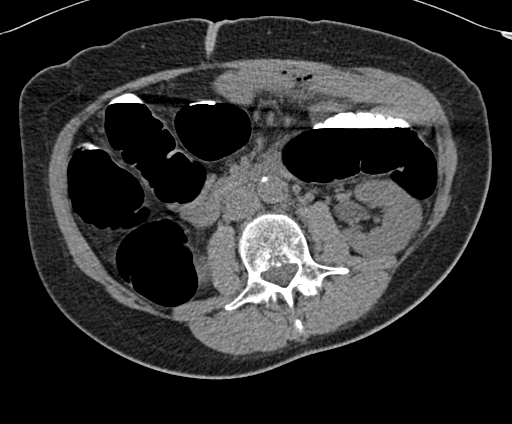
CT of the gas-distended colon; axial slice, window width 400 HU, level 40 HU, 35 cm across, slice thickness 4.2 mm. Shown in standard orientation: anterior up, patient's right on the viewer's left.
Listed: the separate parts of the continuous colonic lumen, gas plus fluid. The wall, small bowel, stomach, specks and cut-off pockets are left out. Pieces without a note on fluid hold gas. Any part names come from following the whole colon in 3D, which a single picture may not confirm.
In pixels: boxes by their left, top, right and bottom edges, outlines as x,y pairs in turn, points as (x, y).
Patient prone (lying on the front): fluid settles along the front wall.
Height: about 5 cm above the top of the iliac crests. Colon lumen: 5 pieces.
1. Colon, on the patient's right: outline (88,146,97,147,110,162,129,174,141,190,140,203,131,204,125,219,116,224,99,225,101,218,96,215,87,221,83,218,85,212,73,205,76,194,70,189,70,163,85,153); 3.6 cm wide; a little fluid, tagged (250 HU), up to 4 mm deep, fluid at (l=86, t=146, r=97, b=151).
2. Colon, on the patient's right: outline (123,95,139,99,150,116,160,123,159,133,166,131,173,140,173,147,163,155,165,163,180,154,188,161,192,178,196,177,196,167,201,169,201,182,190,199,161,199,137,166,139,162,126,160,125,149,111,143,106,126,107,110,112,100); 3.1 cm wide; 5% of it is fluid, tagged bright, near 680 HU, up to 8 mm deep, fluid at (l=110, t=95, r=141, b=105).
3. Colon, on the patient's right: (l=118, t=222, r=195, b=304); 4.0 cm wide.
4. Colon, on the patient's right: (l=176, t=101, r=249, b=159); 3.7 cm wide; under 5% fluid, tagged bright, near 410 HU, up to 3 mm deep, fluid at (l=201, t=101, r=215, b=105).
5. Colon, on the patient's left: outline (342,113,371,114,404,123,405,130,433,158,435,175,430,192,415,195,395,176,404,173,405,163,369,172,363,169,362,156,357,160,356,172,329,180,307,180,292,171,286,158,291,143); 3.7 cm wide; fluid fills about 15%, tagged bright, near 900 HU, up to 12 mm deep, fluid at (l=314, t=113, r=407, b=130).
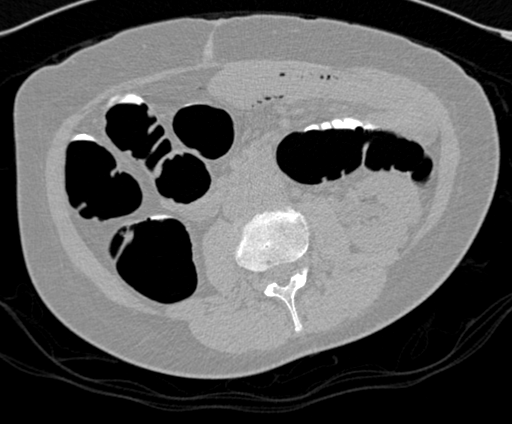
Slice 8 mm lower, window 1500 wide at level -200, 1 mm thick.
The open lumen of the colon shows in 7 places.
1. Colon, on the patient's right: (l=66, t=134, r=141, b=219); 3.1 cm wide; under 5% fluid, contrast-tagged, about 870 HU, up to 5 mm deep, fluid at (l=73, t=134, r=93, b=141).
2. Colon, on the patient's right: outline (126,95,141,98,147,108,146,115,155,118,147,127,148,135,158,126,163,130,148,153,152,154,164,140,169,142,169,151,162,155,151,169,146,164,146,157,133,156,132,150,128,148,120,149,107,134,106,114,112,107,111,100); 2.8 cm wide; fluid fills about 10%, tagged (620 HU), up to 8 mm deep, fluid at (l=111, t=95, r=143, b=106).
3. Colon, on the patient's right: (l=110, t=233, r=122, b=256); 0.7 cm wide.
4. Colon, on the patient's right: (l=117, t=218, r=196, b=302); 4.6 cm wide; gas, with bright residue at its wall.
5. Colon, on the patient's right: (l=156, t=154, r=210, b=202); 3.0 cm wide.
6. Colon, on the patient's right: (l=173, t=105, r=232, b=158); 3.1 cm wide.
7. Colon, on the patient's left: outline (345,118,378,126,382,132,419,145,423,157,431,162,425,179,415,180,412,170,400,170,393,164,388,169,368,167,365,161,369,140,362,144,360,163,347,173,341,169,340,176,334,179,324,175,317,183,304,183,281,169,277,150,288,135); 3.5 cm wide; fluid fills about 10%, contrast-tagged, about 870 HU, up to 10 mm deep, fluid at (l=304, t=118, r=379, b=132).
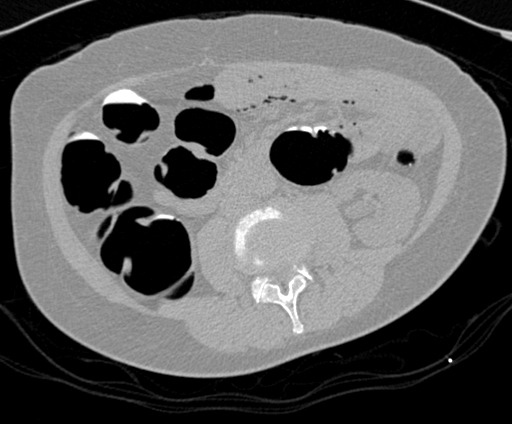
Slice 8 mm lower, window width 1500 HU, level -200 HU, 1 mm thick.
8 separate pieces of colon lumen.
1. Colon, on the patient's right: (l=61, t=133, r=131, b=212); 3.5 cm wide; 5% of it is fluid, contrast-tagged, about 670 HU, up to 6 mm deep, fluid at (l=72, t=133, r=97, b=141).
2. Colon, on the patient's right: (l=101, t=207, r=190, b=294); 4.0 cm wide; gas-filled; some tagged residue lies along the wall.
3. Colon, on the patient's right: (l=103, t=89, r=158, b=142); 2.7 cm wide; fluid fills about 25%, tagged bright, near 690 HU, up to 12 mm deep, fluid at (l=104, t=89, r=146, b=105).
4. Colon, on the patient's right: outline (180,146,198,160,205,160,215,165,215,180,212,186,200,196,178,196,155,176,156,166,160,169,161,177,166,176,169,167,163,161,163,157,170,150); 2.8 cm wide.
5. Colon, on the patient's right: (l=171, t=276, r=192, b=298); 0.6 cm wide.
6. Colon, on the patient's right: (l=175, t=108, r=234, b=155); 2.5 cm wide.
7. Colon, near the midline: (l=270, t=126, r=350, b=184); 3.9 cm wide; fluid fills about 5%, tagged (650 HU), up to 7 mm deep, fluid at (l=286, t=126, r=327, b=135).
8. Colon, on the patient's left: (l=398, t=152, r=413, b=163); 0.7 cm wide.